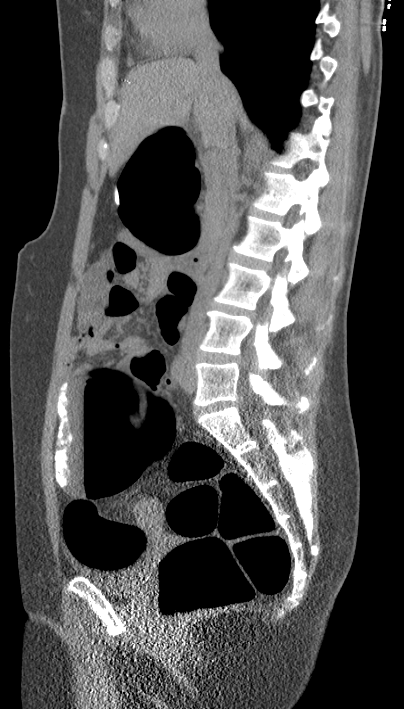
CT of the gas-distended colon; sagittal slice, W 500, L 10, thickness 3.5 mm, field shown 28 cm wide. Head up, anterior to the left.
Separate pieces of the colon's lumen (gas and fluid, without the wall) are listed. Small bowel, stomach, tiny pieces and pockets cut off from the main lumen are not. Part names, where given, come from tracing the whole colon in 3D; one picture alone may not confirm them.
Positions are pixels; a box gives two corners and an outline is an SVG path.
Patient prone (face down): fluid settles along the front wall.
The plane lies 2 cm right of the midline. Colon lumen: 9 pieces.
1. Colon: x1=54 y1=373 x2=142 y2=497; 5.9 cm wide; 40% of it is fluid, up to 26 mm deep, fluid at x1=54 y1=378 x2=90 y2=495.
2. Colon: x1=64 y1=502 x2=143 y2=568; 3.3 cm wide; filled with gas.
3. Colon: x1=114 y1=133 x2=198 y2=253; 4.9 cm wide; a little fluid, contrast-tagged, about 300 HU, up to 5 mm deep, fluid at x1=114 y1=186 x2=120 y2=204.
4. Colon: x1=145 y1=403 x2=173 y2=464; 1.9 cm wide; gas only.
5. Rectum: x1=160 y1=538 x2=252 y2=612; 4.5 cm wide; gas only.
6. Colon: x1=168 y1=486 x2=216 y2=535; 3.1 cm wide; gas only.
7. Colon: x1=170 y1=443 x2=221 y2=479; 2.5 cm wide; gas only.
8. Colon: outline M228 476L237 479L250 490L256 500L257 498L256 500L273 523L271 528L258 529L254 532L252 530L230 537L221 533L220 522L225 495L222 481L223 483V479Z; 2.8 cm wide; no fluid.
9. Colon: x1=235 y1=538 x2=288 y2=593; 3.0 cm wide; no fluid.